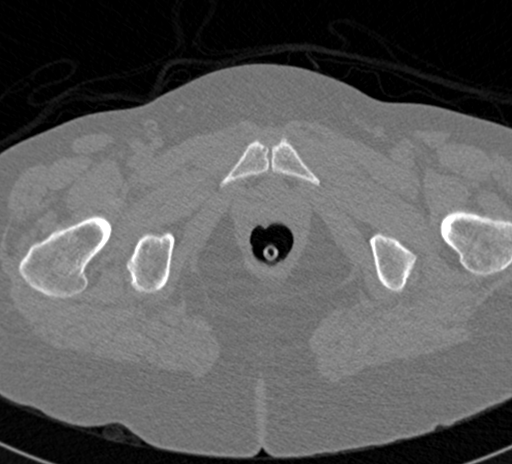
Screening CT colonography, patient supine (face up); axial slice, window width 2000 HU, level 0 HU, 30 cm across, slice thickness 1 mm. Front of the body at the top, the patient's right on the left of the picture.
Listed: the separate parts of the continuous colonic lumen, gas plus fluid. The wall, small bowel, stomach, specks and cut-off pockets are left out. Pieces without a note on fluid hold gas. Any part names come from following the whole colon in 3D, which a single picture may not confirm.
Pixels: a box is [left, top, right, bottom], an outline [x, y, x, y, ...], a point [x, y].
The slice lies about 16 cm below the iliac crests. Colon lumen: one piece.
| Part | Side | Place | Width |
| --- | --- | --- | --- |
| rectum | near the midline | outline [277, 225, 285, 227, 291, 234, 292, 242, 290, 248, 282, 257, 279, 255, 279, 250, 277, 247, 272, 242, 269, 242, 259, 252, 259, 257, 261, 259, 259, 258, 253, 251, 253, 245, 251, 243, 252, 232, 258, 227, 265, 230, 271, 226] | 1.2 cm |